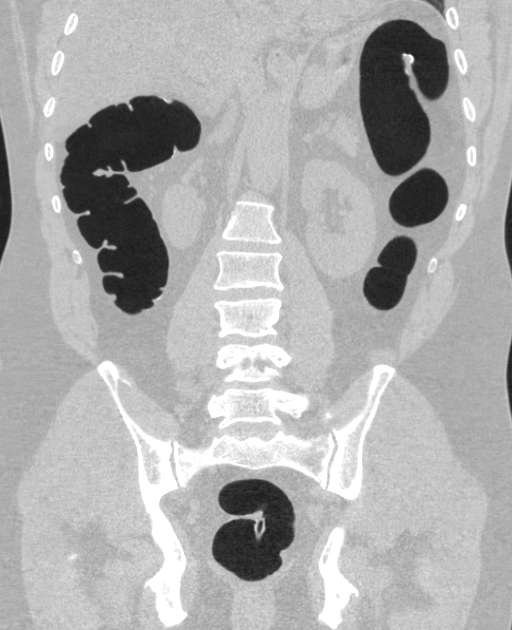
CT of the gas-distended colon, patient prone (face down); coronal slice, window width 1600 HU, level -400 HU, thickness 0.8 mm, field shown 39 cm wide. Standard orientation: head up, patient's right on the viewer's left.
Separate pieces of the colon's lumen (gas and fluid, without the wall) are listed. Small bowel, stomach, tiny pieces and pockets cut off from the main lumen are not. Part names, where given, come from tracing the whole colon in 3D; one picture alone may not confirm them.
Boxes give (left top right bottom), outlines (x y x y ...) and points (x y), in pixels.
5 separate pieces of colon lumen.
Loop of colon, on the patient's right, at outline (137 97 183 104 199 132 194 146 181 150 174 144 169 157 154 165 130 170 121 158 122 170 107 165 91 172 125 177 135 193 122 203 141 199 166 252 160 293 148 307 129 312 103 282 105 276 123 279 124 274 104 271 98 260 102 249 117 246 105 237 98 247 85 239 78 219 91 212 69 207 61 175 68 138 85 125 91 128 91 118 109 107 125 104 132 112): 4.4 cm wide, gas-filled, no fluid. Loop of colon, near the midline, at (213 480 292 579): 3.2 cm wide, filled with gas. Loop of colon, on the patient's left, at (360 20 447 174): 4.6 cm wide, filled with gas. Loop of colon, on the patient's left, at outline (398 237 405 237 411 241 415 250 414 260 405 275 399 299 389 308 380 308 367 298 364 291 365 280 371 269 382 266 379 261 381 253): 2.9 cm wide, no fluid. Loop of colon, on the patient's left, at (390 170 446 226): 3.5 cm wide, gas only.